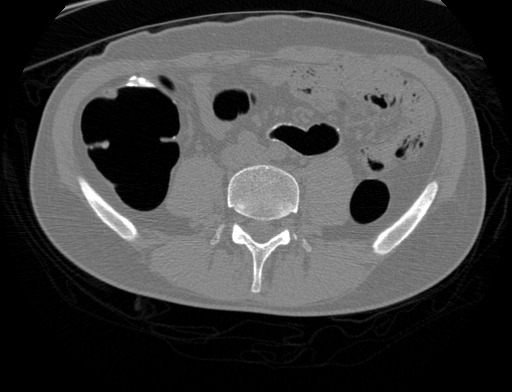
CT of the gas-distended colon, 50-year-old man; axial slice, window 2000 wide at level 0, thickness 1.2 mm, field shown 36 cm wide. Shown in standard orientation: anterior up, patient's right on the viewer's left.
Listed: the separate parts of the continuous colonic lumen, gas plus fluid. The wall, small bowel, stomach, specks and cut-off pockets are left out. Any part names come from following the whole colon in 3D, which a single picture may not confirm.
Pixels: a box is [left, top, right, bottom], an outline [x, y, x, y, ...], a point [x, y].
Patient prone: fluid settles along the anterior wall.
Level: about 1 cm below the iliac crests. 3 separate pieces of colon lumen.
| Part | Side | Place | Width | Content |
| --- | --- | --- | --- | --- |
| cecum near the ascending colon | on the patient's right | [81, 76, 178, 210] | 4.3 cm | under 5% fluid, tagged (840 HU), up to 9 mm deep, fluid at [124, 76, 155, 88] |
| transverse colon | near the midline | [214, 90, 248, 119] | 1.8 cm | gas-filled, no fluid |
| descending colon near the sigmoid colon | on the patient's left | [350, 180, 388, 223] | 2.5 cm | gas only |